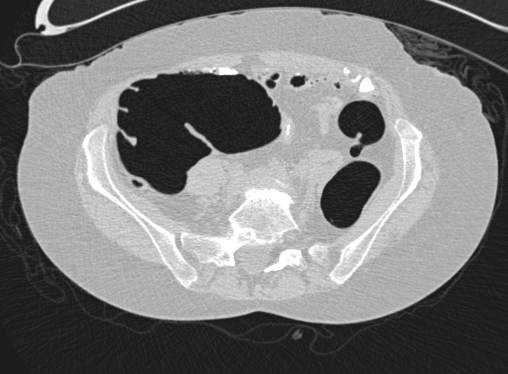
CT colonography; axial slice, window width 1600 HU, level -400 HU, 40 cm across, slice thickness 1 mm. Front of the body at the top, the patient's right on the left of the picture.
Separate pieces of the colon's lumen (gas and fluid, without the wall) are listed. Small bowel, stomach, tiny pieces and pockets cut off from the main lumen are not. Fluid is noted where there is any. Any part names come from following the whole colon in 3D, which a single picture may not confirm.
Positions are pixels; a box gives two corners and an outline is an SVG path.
The fluid lies against the front wall of the bowel, so the patient is prone.
Level: about 3 cm below the iliac crests. The open lumen of the colon shows in 3 places.
| Part | Side | Place | Width | Content |
| --- | --- | --- | --- | --- |
| stretch from the ascending colon to the cecum | on the patient's right | x1=117 y1=68 x2=279 y2=193 | 5.7 cm | under 5% fluid, contrast-tagged, about 770 HU, up to 6 mm deep, fluid at x1=203 y1=68 x2=237 y2=75 |
| junction of the sigmoid and descending colon | on the patient's left | x1=321 y1=162 x2=379 y2=227 | 3.3 cm | gas |
| sigmoid colon | on the patient's left | outline M357 101H365L375 105L382 117L384 127L381 136L377 140L363 144L358 154L353 156L350 150L352 147L361 145L360 140L363 134L360 131H357L353 137L345 134L340 128L339 116L347 105Z | 2.4 cm | gas |